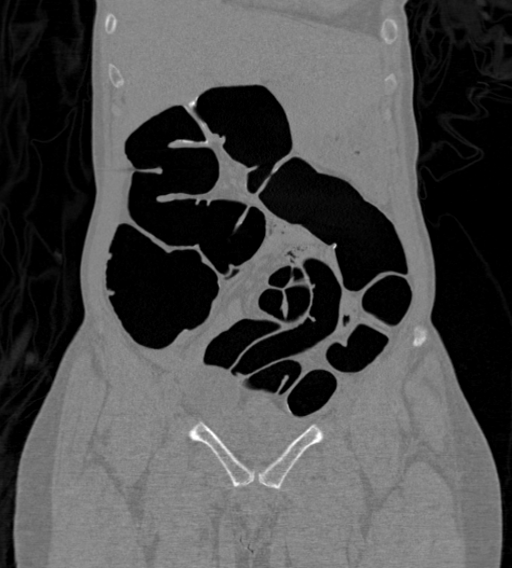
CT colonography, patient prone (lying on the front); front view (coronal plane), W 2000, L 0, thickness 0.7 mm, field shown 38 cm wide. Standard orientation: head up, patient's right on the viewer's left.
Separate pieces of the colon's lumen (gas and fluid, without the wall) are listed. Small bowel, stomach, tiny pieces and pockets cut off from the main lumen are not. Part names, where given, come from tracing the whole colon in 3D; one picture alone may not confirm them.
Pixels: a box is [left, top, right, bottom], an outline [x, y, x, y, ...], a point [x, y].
The open lumen of the colon shows in 7 places.
1. Cecum, on the patient's right: [106, 224, 218, 348]; 6.3 cm wide; no fluid.
2. Transverse colon, on the patient's right: outline [178, 106, 197, 124, 204, 140, 176, 138, 166, 146, 211, 150, 218, 174, 206, 192, 169, 192, 157, 195, 156, 201, 195, 199, 196, 206, 201, 200, 209, 206, 213, 200, 227, 200, 245, 205, 233, 226, 234, 233, 251, 207, 263, 214, 261, 243, 248, 259, 239, 264, 228, 263, 224, 273, 217, 270, 198, 243, 167, 244, 139, 225, 130, 213, 134, 172, 161, 175, 163, 169, 159, 165, 134, 166, 125, 150, 126, 141, 152, 117]; 3.4 cm wide; gas-filled; some tagged residue lies along the wall.
3. Transverse colon, near the midline: outline [254, 85, 266, 88, 279, 103, 291, 143, 288, 152, 251, 192, 249, 172, 259, 165, 247, 166, 234, 159, 223, 146, 226, 136, 212, 132, 196, 107, 198, 98, 211, 88]; 4.7 cm wide; no fluid.
4. Transverse colon, on the patient's left: outline [294, 157, 317, 174, 348, 183, 364, 202, 383, 214, 399, 240, 406, 273, 382, 271, 361, 288, 348, 289, 336, 256, 337, 244, 325, 243, 301, 223, 276, 215, 264, 204, 259, 195, 279, 168]; 4.5 cm wide; gas only.
5. Sigmoid colon, on the patient's left: [288, 370, 335, 415]; 2.4 cm wide; no fluid.
6. Sigmoid colon, on the patient's left: outline [360, 324, 384, 335, 387, 338, 386, 343, 371, 361, 357, 371, 342, 371, 335, 368, 327, 358, 328, 349, 336, 343, 346, 347, 349, 337]; 2.4 cm wide; gas-filled, no fluid.
7. Sigmoid-descending junction, on the patient's left: [362, 276, 410, 323]; 3.0 cm wide; gas-filled, no fluid.